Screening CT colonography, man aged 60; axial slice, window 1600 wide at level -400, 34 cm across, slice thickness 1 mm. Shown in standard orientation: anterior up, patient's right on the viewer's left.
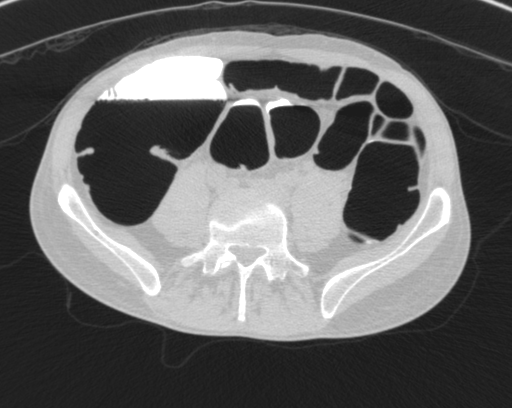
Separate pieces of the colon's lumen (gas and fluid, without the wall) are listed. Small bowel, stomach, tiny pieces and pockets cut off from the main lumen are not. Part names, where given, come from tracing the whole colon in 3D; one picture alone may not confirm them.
Positions are pixels; a box gives two corners and an outline is an SVG path.
The fluid lies against the front wall of the bowel, so the patient is prone (face down).
Level: about 3 cm below the top of the iliac crests. Colon lumen: 5 pieces.
Cecum near the ascending colon, on the patient's right, at outline M177 57L213 60L224 93L223 106L203 141L188 155L176 157L160 144L148 149L152 156L175 167L172 178L144 220L133 224L114 221L98 208L79 169L78 159L92 155L95 149L86 146L77 151V136L88 112L105 91L147 65Z: 5.9 cm wide, 30% of it is fluid, tagged (940 HU), up to 33 mm deep, fluid at x1=97 y1=57 x2=224 y2=105. Sigmoid colon, near the midline, at x1=211 y1=99 x2=267 y2=168: 3.2 cm wide, 5% of it is fluid, tagged bright, near 570 HU, up to 8 mm deep, fluid at x1=232 y1=99 x2=260 y2=110. Sigmoid colon, on the patient's left, at x1=267 y1=99 x2=319 y2=156: 2.9 cm wide, 10% of it is fluid, contrast-tagged, about 1150 HU, up to 9 mm deep, fluid at x1=267 y1=99 x2=292 y2=111. Junction of the sigmoid and descending colon, on the patient's left, at x1=344 y1=142 x2=418 y2=239: 4.0 cm wide, gas only. Junction of the sigmoid and descending colon, on the patient's left, at x1=384 y1=122 x2=406 y2=139: 1.2 cm wide, filled with gas.